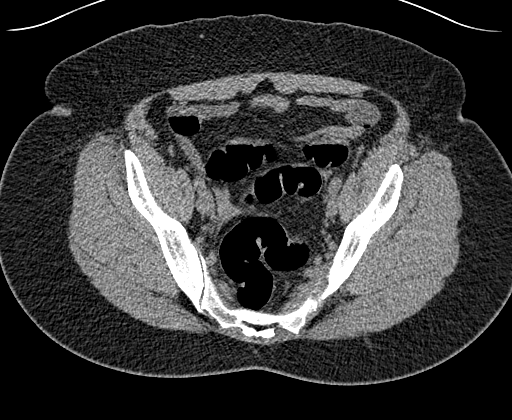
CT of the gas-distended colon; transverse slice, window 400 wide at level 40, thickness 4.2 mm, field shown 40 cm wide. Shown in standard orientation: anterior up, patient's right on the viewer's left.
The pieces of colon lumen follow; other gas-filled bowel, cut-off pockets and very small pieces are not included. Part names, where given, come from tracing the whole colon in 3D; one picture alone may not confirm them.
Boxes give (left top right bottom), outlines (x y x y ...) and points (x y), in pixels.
Patient prone (face down): fluid settles along the front wall.
Height: about 8 cm below the iliac crests. 5 separate pieces of colon lumen.
1. Sigmoid colon, near the midline: outline (227 146 232 149 236 146 247 146 254 150 258 148 265 150 262 152 257 165 252 167 248 160 244 163 246 171 238 178 225 179 221 175 211 176 207 171 207 165 210 159 218 151 225 156 228 155 229 151); 1.9 cm wide; filled with gas.
2. Sigmoid colon, near the midline: outline (253 220 273 221 284 233 287 248 292 245 305 251 305 257 299 264 277 268 265 256 270 246 262 244 261 235 254 235 258 256 245 257 242 263 246 266 257 262 271 277 268 297 258 306 249 305 241 299 239 294 245 289 246 281 238 281 229 274 220 252 228 234 244 222); 2.3 cm wide; no fluid.
3. Sigmoid colon, near the midline: (255 171 280 200); 1.7 cm wide; no fluid.
4. Sigmoid colon, on the patient's left: (283 167 320 193); 1.2 cm wide; no fluid.
5. Sigmoid colon, on the patient's left: outline (329 136 333 136 340 141 341 144 339 144 338 146 344 147 346 149 345 156 340 162 336 164 334 164 334 161 330 158 327 159 325 164 319 164 312 153 310 155 307 153 307 148 318 146 319 145 317 143 324 139 328 140); 1.6 cm wide; about 20% fluid, untagged (60 HU), up to 8 mm deep, fluid at (317 136 341 145).
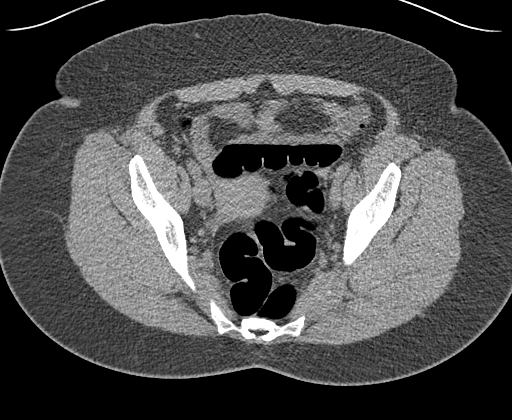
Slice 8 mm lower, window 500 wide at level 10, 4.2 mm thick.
Colon lumen: 5 pieces.
1. Sigmoid colon, near the midline: outline (264 123 278 124 283 131 298 134 327 130 336 139 339 151 335 159 324 165 318 159 313 164 308 163 304 155 300 161 293 162 287 152 285 162 279 167 266 166 262 155 259 166 254 169 247 169 242 163 236 174 217 172 215 160 225 147 235 145 233 143 242 137 255 135 256 125); 2.5 cm wide; 40% of it is fluid, not tagged, about 40 HU, up to 20 mm deep, fluid at (233 123 337 147).
2. Sigmoid colon, near the midline: outline (237 235 251 240 256 248 255 253 244 252 243 258 259 260 270 274 266 294 250 313 241 313 236 309 231 293 235 285 246 284 249 278 243 276 232 280 226 275 220 259 221 249 225 243); 2.2 cm wide; gas only.
3. Sigmoid colon, on the patient's left: outline (292 221 297 224 300 232 309 234 313 238 313 256 304 265 293 269 274 268 265 258 264 245 256 232 257 227 263 223 263 225 272 225 277 229 282 239 282 246 290 249 294 248 297 243 286 235 284 226 287 222); 1.7 cm wide; filled with gas.
4. Upper rectum or lowest sigmoid colon, near the midline: outline (283 287 289 287 293 292 291 304 287 310 276 317 260 313 265 307 270 296 279 288); 1.6 cm wide; filled with gas.
5. Sigmoid colon, on the patient's left: outline (305 173 310 173 313 175 316 183 307 187 304 191 304 195 307 196 317 191 320 193 322 202 318 210 314 209 306 203 298 203 293 201 288 196 288 186 296 179 300 180); 1.4 cm wide; filled with gas.
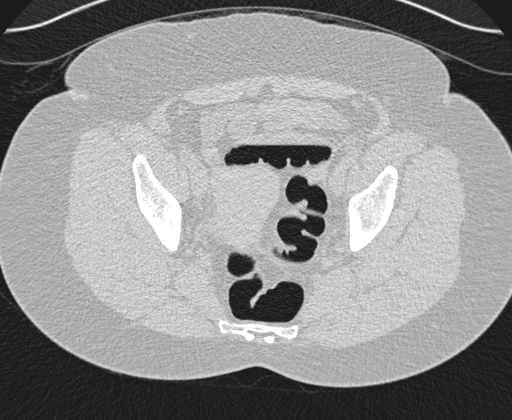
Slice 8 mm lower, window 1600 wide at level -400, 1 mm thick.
Colon lumen: 5 pieces.
1. Sigmoid colon, near the midline: outline (271 124 292 131 311 132 323 138 330 151 328 157 316 163 306 159 300 166 295 166 288 156 285 165 279 168 261 157 256 162 226 163 226 155 232 149 240 147 240 142 248 136 257 135 261 127); 2.9 cm wide; fluid fills about 40%, not tagged, about 50 HU, up to 18 mm deep, fluid at (240 124 326 146).
2. Sigmoid colon, near the midline: (228 254 252 275); 1.6 cm wide; no fluid.
3. Sigmoid colon near the rectum, near the midline: (229 278 302 321); 2.7 cm wide; no fluid.
4. Sigmoid colon, on the patient's left: outline (308 215 322 218 324 224 323 230 318 235 303 227 300 230 302 236 314 239 316 242 313 253 309 258 304 260 295 261 286 258 283 256 283 252 287 256 290 251 294 252 297 247 293 243 287 243 282 239 278 232 279 221 285 218 295 218 304 222 308 218); 1.8 cm wide; gas-filled, no fluid.
5. Sigmoid colon, on the patient's left: outline (296 176 305 179 309 186 316 186 322 190 326 202 326 208 323 212 310 207 308 208 308 200 304 197 292 202 288 199 286 188 290 180); 1.6 cm wide; filled with gas.